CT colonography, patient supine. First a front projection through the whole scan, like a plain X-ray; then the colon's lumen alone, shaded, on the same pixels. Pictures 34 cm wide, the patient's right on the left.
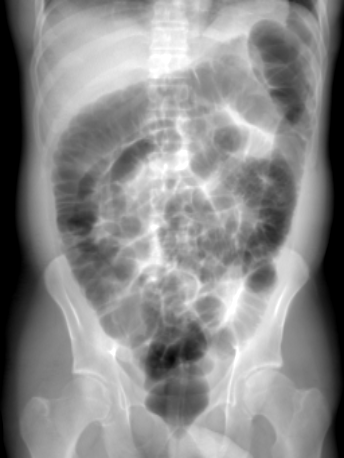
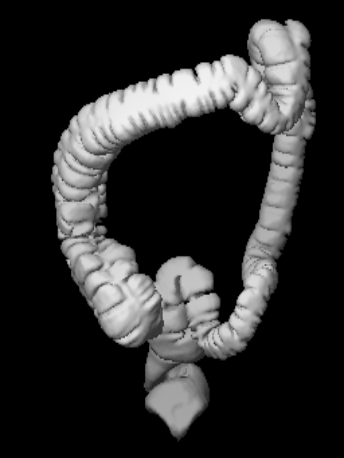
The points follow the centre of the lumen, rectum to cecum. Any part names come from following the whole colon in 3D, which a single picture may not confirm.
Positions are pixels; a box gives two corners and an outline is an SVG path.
Rectum: (x=176, y=432), (x=168, y=401), (x=170, y=377), (x=162, y=364).
Rectosigmoid region: (x=162, y=364), (x=186, y=350), (x=172, y=336).
Sigmoid colon: (x=172, y=336), (x=159, y=303), (x=179, y=270), (x=194, y=297), (x=207, y=334), (x=229, y=341), (x=249, y=314), (x=264, y=281).
Junction of the sigmoid and descending colon: (x=264, y=281), (x=264, y=276), (x=261, y=258), (x=270, y=241).
Descending colon: (x=270, y=241), (x=281, y=204), (x=289, y=166), (x=294, y=130), (x=298, y=106), (x=282, y=76), (x=271, y=50).
Splenic flexure: (x=271, y=50), (x=278, y=38), (x=291, y=73).
Transverse colon: (x=291, y=73), (x=284, y=111), (x=254, y=103), (x=229, y=78), (x=196, y=95), (x=159, y=106), (x=140, y=113).
Right colic (hepatic) flexure: (x=140, y=113), (x=108, y=126), (x=95, y=142).
Ascending colon: (x=95, y=142), (x=78, y=172), (x=81, y=209), (x=90, y=246), (x=93, y=263).
Cecum-ascending junction: (x=93, y=263), (x=111, y=281).
Cecum: (x=111, y=281), (x=129, y=308), (x=133, y=316).
The colon measures 139 cm along its middle. Gas 1,800 mL, fluid under 10 mL. The lumen is widest in the cecum (4.7 cm). The splenic flexure is 21 cm and the hepatic flexure 11 cm above the top of the iliac crests.